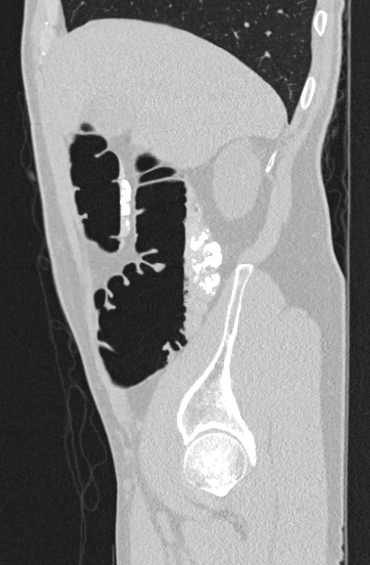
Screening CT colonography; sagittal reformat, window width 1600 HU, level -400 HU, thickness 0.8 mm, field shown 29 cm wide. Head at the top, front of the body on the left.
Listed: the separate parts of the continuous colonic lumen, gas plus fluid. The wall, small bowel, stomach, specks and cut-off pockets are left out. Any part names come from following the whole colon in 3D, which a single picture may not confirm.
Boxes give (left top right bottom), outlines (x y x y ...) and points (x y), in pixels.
Patient supine (face up): fluid settles along the back wall.
The plane lies 9 cm right of the midline. Colon lumen: 4 pieces.
Transverse colon near the right colic (hepatic) flexure at (70 135 129 251): 3.8 cm wide, 10% of it is fluid, contrast-tagged, about 640 HU, up to 10 mm deep, fluid at (117 170 129 236) and (118 240 123 248). Stretch from the ascending colon to the cecum at outline (166 181 192 185 220 248 219 281 186 342 175 340 177 352 163 366 125 386 112 379 100 353 100 347 115 351 98 338 95 294 103 290 102 305 115 309 108 283 119 275 127 287 126 265 133 263 141 275 141 263 155 272 165 268 164 262 143 259 156 248 136 249 137 216 146 210 136 208 136 194 141 186): 5.7 cm wide, fluid fills about 25%, about 170 HU, up to 33 mm deep, fluid at (179 184 220 337). Ascending colon near the right colic (hepatic) flexure at (136 156 156 171): 1.1 cm wide, filled with gas. Ascending colon at outline (159 168 169 168 173 172 170 175 140 181 142 175): 0.7 cm wide, no fluid.